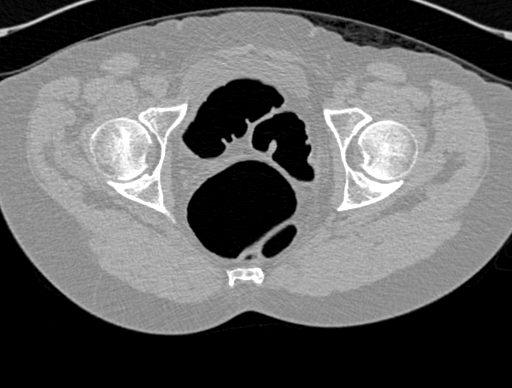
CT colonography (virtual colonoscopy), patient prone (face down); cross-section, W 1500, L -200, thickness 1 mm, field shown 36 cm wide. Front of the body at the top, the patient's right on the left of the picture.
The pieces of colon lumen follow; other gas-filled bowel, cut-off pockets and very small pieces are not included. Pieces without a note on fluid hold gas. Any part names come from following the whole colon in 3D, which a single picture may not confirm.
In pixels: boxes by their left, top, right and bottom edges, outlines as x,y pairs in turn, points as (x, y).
Level: about 14 cm below the iliac crests. 4 separate pieces of colon lumen.
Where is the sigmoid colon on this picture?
Near the midline, outline (242,79,272,87,282,97,282,102,277,107,272,105,253,121,245,117,246,128,242,135,238,137,232,132,230,141,221,137,223,150,215,156,201,157,184,141,184,134,212,92), 3.0 cm wide; near the midline, outline (289,112,304,125,306,136,304,144,310,147,306,162,313,173,313,177,309,180,293,176,273,159,272,156,278,146,274,138,270,140,265,150,257,149,252,142,257,125,274,115), 2.2 cm wide.
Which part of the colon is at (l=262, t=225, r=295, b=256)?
Upper rectum or lowest sigmoid colon, 1.1 cm wide.
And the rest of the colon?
Rectum, near the midline, (l=188, t=161, r=295, b=257), 5.4 cm wide.
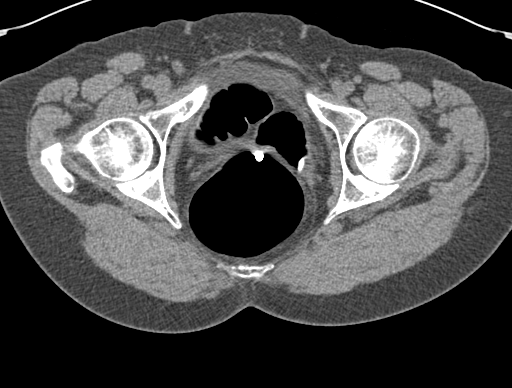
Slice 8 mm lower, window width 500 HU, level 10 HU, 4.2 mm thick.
3 separate pieces of colon lumen.
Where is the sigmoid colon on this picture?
Near the midline, outline (237,86,248,87,263,94,269,100,271,108,252,122,244,114,242,119,245,122,245,129,240,133,233,133,228,129,224,131,222,137,214,132,207,133,203,126,207,114,212,109,214,99,223,91,228,93,230,88), 2.3 cm wide; near the midline, outline (281,113,294,117,295,121,299,123,302,132,302,152,294,162,291,162,275,145,259,139,261,126,271,117), 2.3 cm wide, gas, with bright residue at its wall.
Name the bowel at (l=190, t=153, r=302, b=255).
Rectum, 6.2 cm wide, gas-filled; some tagged residue lies along the wall.
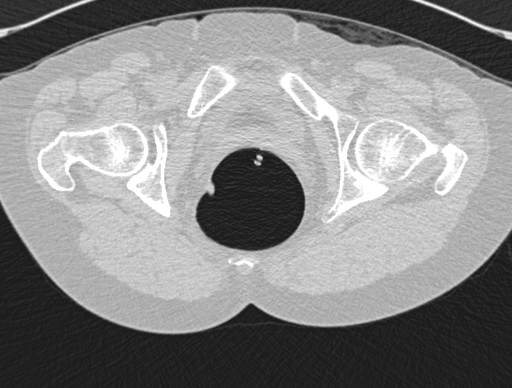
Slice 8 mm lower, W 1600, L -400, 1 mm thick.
The open lumen of the colon shows in one place.
1. Rectum, across the midline: (l=196, t=149, r=304, b=249); 6.3 cm wide.